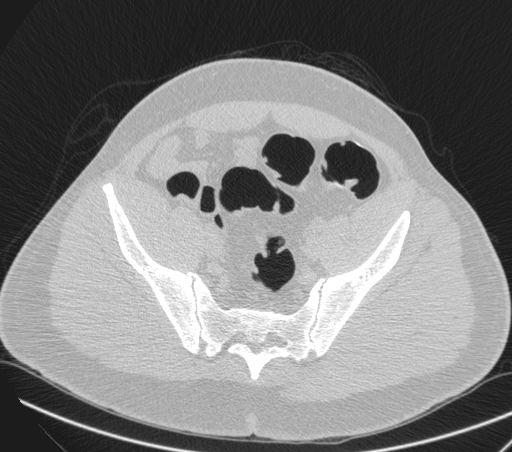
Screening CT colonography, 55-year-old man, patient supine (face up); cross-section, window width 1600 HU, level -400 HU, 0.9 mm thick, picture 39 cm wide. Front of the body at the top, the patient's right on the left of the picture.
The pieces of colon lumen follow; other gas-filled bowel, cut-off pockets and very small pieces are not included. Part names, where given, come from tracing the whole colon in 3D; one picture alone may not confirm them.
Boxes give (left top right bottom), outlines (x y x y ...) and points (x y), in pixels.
Level: about 9 cm below the iliac crests. 4 separate pieces of colon lumen.
1. Sigmoid colon, near the midline: outline (238 167 256 170 260 173 274 189 277 191 278 189 292 200 291 209 282 212 280 194 276 191 277 197 270 210 263 209 258 204 241 205 239 208 229 210 220 199 223 189 222 180 228 171); 2.9 cm wide; no fluid.
2. Upper rectum or lowest sigmoid colon, near the midline: outline (272 238 278 239 276 242 278 246 275 245 273 248 274 250 276 249 274 252 277 255 285 250 289 252 292 258 290 260 293 265 291 276 276 289 267 286 268 285 258 276 259 267 255 263 257 261 255 258 258 254 263 259 270 255 270 250 267 246 269 240); 2.3 cm wide; filled with gas.
3. Sigmoid colon, on the patient's left: (263 134 313 184); 3.0 cm wide; gas only.
4. Sigmoid colon, on the patient's left: outline (346 142 351 142 367 151 375 163 378 176 376 186 369 194 362 197 358 197 357 193 352 190 359 182 357 177 345 178 339 182 331 176 331 179 327 179 323 174 323 170 326 173 328 169 325 157 328 148 336 143 342 147); 2.6 cm wide; gas-filled, no fluid.